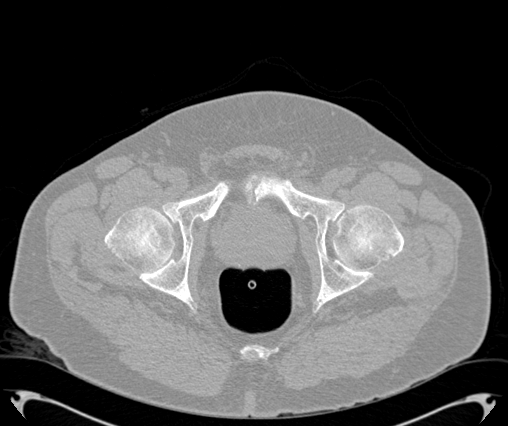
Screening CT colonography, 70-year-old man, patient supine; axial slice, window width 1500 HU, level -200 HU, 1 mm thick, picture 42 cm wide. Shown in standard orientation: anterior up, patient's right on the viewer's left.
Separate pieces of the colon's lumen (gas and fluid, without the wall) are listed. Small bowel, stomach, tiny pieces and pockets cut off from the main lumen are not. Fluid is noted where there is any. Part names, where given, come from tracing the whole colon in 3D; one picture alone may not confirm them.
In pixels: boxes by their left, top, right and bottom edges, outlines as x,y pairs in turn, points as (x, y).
Height: about 15 cm below the iliac crests. Colon lumen: one piece.
1. Rectum, near the midline: (l=220, t=269, r=290, b=332); 5.0 cm wide.
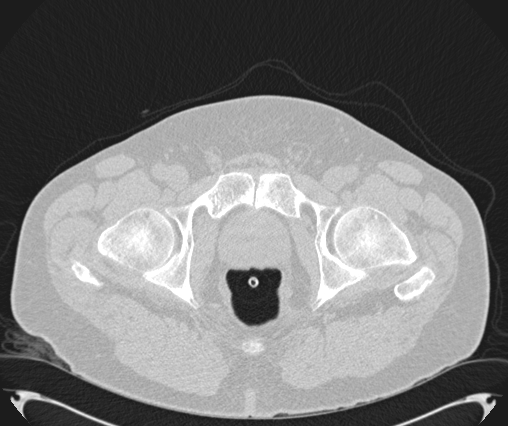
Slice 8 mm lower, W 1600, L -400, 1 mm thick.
The open lumen of the colon shows in one place.
1. Rectum, near the midline: (l=227, t=269, r=280, b=324); 3.6 cm wide.
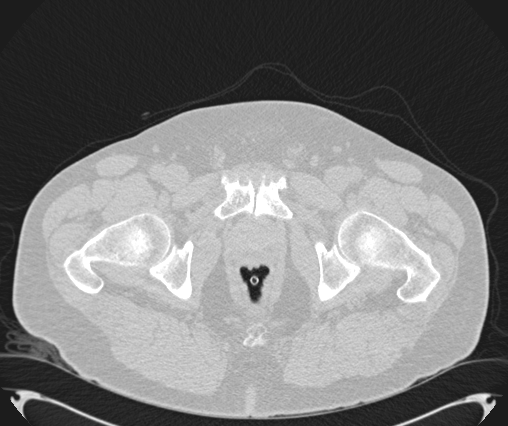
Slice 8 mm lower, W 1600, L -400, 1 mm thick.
The open lumen of the colon shows in one place.
1. Rectum, near the midline: outline (260,267,266,267,268,271,261,279,261,284,259,286,259,294,256,299,252,299,248,283,246,280,244,280,242,276,241,268,246,268,248,271,252,271,253,269,256,270); 1.3 cm wide.